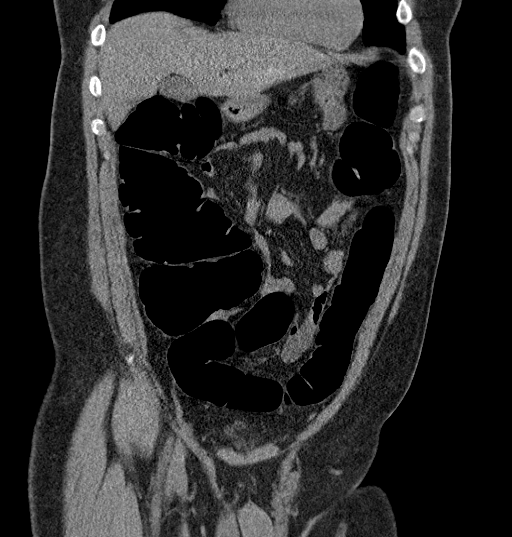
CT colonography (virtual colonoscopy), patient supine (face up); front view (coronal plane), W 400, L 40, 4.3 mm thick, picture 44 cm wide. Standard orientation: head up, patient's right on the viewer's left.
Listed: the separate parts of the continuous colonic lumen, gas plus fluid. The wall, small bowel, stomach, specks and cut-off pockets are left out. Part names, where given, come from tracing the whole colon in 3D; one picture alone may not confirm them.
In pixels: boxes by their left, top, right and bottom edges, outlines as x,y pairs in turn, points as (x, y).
8 separate pieces of colon lumen.
Transverse colon running into the hepatic flexure, on the patient's right, at (l=116, t=97, r=218, b=157): 3.9 cm wide, gas only. Ascending colon near the cecum, on the patient's right, at outline (121,148,160,156,171,161,174,168,183,169,200,191,196,200,201,201,192,213,200,213,208,201,214,204,229,222,223,236,229,235,234,227,247,237,247,246,183,261,157,261,138,253,135,243,144,236,130,234,125,216,141,214,143,210,123,204,120,197,121,185,127,184,121,171): 4.8 cm wide, filled with gas. Cecum, on the patient's right, at outline (246,251,254,253,260,262,259,283,250,295,228,308,219,305,183,332,169,333,152,320,140,293,141,276,146,270,161,266,190,270,196,263,214,264): 5.5 cm wide, gas-filled, no fluid. Sigmoid colon, on the patient's right, at outline (214,321,222,322,230,330,231,349,227,355,207,357,202,364,224,366,240,372,243,378,250,376,276,383,281,392,276,405,231,406,230,395,220,404,188,393,177,381,169,362,172,344): 3.1 cm wide, no fluid. Sigmoid colon near the rectum, near the midline, at (l=237, t=294, r=291, b=349): 3.3 cm wide, filled with gas. Descending colon near the sigmoid colon, on the patient's left, at outline (376,208,387,210,392,217,391,243,376,293,353,334,346,368,338,385,326,395,298,402,289,392,289,384,296,377,315,396,318,394,301,369,318,349,325,347,317,341,323,319,333,305,337,287,343,284,353,240,368,226,367,218): 3.2 cm wide, gas-filled, no fluid. Transverse colon, on the patient's left, at (l=334, t=123, r=399, b=192): 3.6 cm wide, gas-filled, no fluid. Transverse colon near the splenic flexure, on the patient's left, at (l=355, t=65, r=396, b=126): 3.4 cm wide, gas-filled, no fluid.